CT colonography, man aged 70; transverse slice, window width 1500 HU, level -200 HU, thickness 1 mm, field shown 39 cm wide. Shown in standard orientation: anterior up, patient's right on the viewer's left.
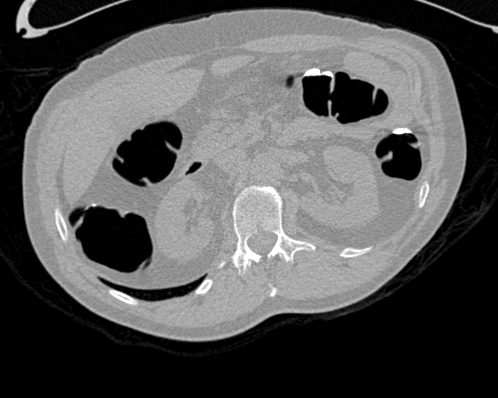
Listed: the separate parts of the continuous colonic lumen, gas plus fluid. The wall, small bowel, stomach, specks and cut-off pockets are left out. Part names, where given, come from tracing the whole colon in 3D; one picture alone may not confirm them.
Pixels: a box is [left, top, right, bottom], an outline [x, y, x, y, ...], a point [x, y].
Position: prone (lying on the front), as the fluid layers on the front side.
The slice lies about 8 cm above the iliac crests. Colon lumen: 4 pieces.
1. Ascending colon near the right colic (hepatic) flexure, on the patient's right: [70, 207, 151, 271]; 4.0 cm wide; gas only.
2. Transverse colon near the right colic (hepatic) flexure, on the patient's right: [113, 122, 181, 185]; 3.4 cm wide; gas only.
3. Transverse colon, on the patient's left: outline [313, 68, 332, 73, 328, 83, 329, 94, 335, 89, 336, 73, 342, 72, 350, 80, 366, 82, 373, 87, 373, 105, 378, 90, 381, 90, 387, 99, 385, 108, 380, 113, 343, 123, 337, 119, 339, 112, 332, 114, 332, 101, 329, 98, 326, 101, 327, 114, 315, 113, 304, 101, 302, 81, 304, 73]; 3.0 cm wide; 5% of it is fluid, tagged bright, near 1610 HU, up to 8 mm deep, fluid at [304, 68, 332, 77].
4. Descending colon, on the patient's left: [376, 128, 420, 179]; 2.3 cm wide; 5% of it is fluid, tagged (1470 HU), up to 6 mm deep, fluid at [393, 128, 410, 135].
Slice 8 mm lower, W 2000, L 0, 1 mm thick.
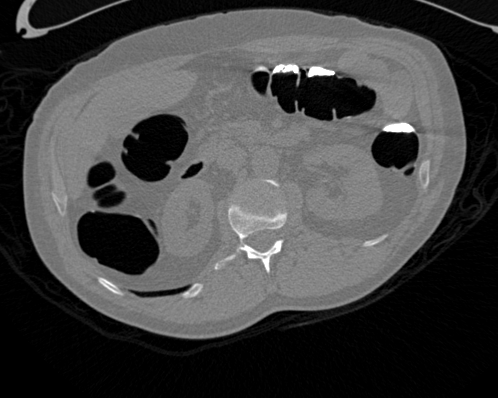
Colon lumen: 7 pieces.
1. Ascending colon near the right colic (hepatic) flexure, on the patient's right: [78, 212, 158, 273]; 4.2 cm wide; filled with gas.
2. Cecum-ascending junction, on the patient's right: [88, 163, 114, 186]; 1.5 cm wide; no fluid.
3. Ascending colon, on the patient's right: outline [107, 186, 112, 186, 114, 188, 111, 191, 112, 193, 123, 193, 123, 197, 119, 202, 113, 205, 100, 205, 99, 201, 101, 198, 96, 198, 95, 194, 97, 191]; 1.1 cm wide; no fluid.
4. Transverse colon near the right colic (hepatic) flexure, on the patient's right: [122, 115, 187, 180]; 3.5 cm wide; filled with gas.
5. Transverse colon, near the midline: [252, 67, 268, 93]; 1.2 cm wide; 20% of it is fluid, tagged (540 HU), up to 5 mm deep, fluid at [255, 67, 267, 72].
6. Transverse colon, on the patient's left: [271, 64, 375, 119]; 3.3 cm wide; about 15% fluid, tagged bright, near 1740 HU, up to 9 mm deep, fluid at [272, 64, 298, 75] and [306, 66, 333, 77].
7. Descending colon, on the patient's left: [372, 123, 417, 168]; 3.1 cm wide; 15% of it is fluid, tagged bright, near 2480 HU, up to 9 mm deep, fluid at [383, 123, 413, 134].
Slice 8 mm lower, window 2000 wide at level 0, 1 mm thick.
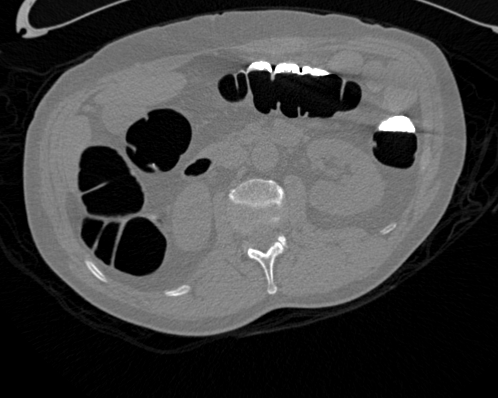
7 separate pieces of colon lumen.
1. Ascending colon near the cecum, on the patient's right: [79, 147, 142, 215]; 2.8 cm wide; no fluid.
2. Ascending colon near the right colic (hepatic) flexure, on the patient's right: [82, 219, 102, 247]; 1.4 cm wide; gas only.
3. Ascending colon near the right colic (hepatic) flexure, on the patient's right: outline [110, 223, 118, 225, 114, 237, 109, 263, 107, 264, 95, 254, 95, 251, 98, 247, 102, 231]; 1.2 cm wide; no fluid.
4. Ascending colon, on the patient's right: [115, 218, 165, 275]; 3.6 cm wide; no fluid.
5. Transverse colon, on the patient's right: [126, 109, 190, 171]; 3.7 cm wide; filled with gas.
6. Transverse colon, on the patient's left: outline [258, 61, 269, 63, 273, 69, 280, 63, 293, 63, 335, 74, 341, 80, 339, 100, 347, 82, 359, 87, 359, 100, 354, 107, 338, 109, 330, 116, 309, 116, 307, 110, 302, 115, 298, 105, 297, 115, 290, 117, 281, 110, 279, 100, 275, 108, 265, 113, 255, 106, 247, 72, 243, 97, 225, 98, 219, 89, 220, 81, 231, 75, 238, 92, 237, 76]; 3.4 cm wide; fluid fills about 15%, tagged (1820 HU), up to 14 mm deep, fluid at [243, 61, 328, 78].
7. Descending colon, on the patient's left: [373, 116, 416, 167]; 3.1 cm wide; about 30% fluid, contrast-tagged, about 2670 HU, up to 14 mm deep, fluid at [378, 116, 414, 133].